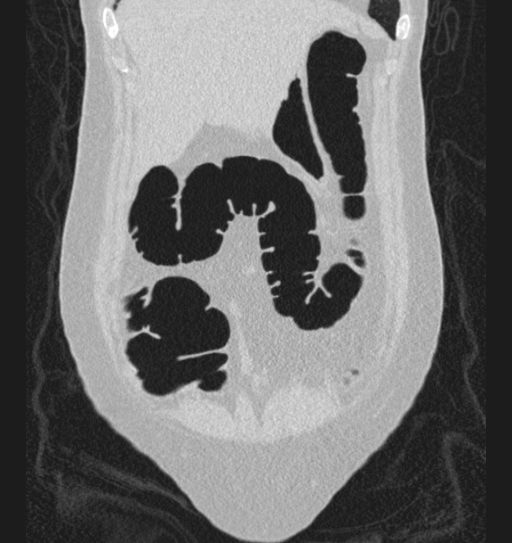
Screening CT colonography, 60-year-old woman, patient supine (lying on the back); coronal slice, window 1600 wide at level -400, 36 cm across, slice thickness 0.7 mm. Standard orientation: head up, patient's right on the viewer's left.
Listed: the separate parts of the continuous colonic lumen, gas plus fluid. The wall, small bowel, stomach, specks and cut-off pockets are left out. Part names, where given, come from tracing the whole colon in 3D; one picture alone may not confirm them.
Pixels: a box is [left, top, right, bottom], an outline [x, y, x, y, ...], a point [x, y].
4 separate pieces of colon lumen.
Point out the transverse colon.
Across the midline, outline [240, 156, 278, 164, 302, 183, 312, 201, 314, 228, 307, 234, 317, 237, 319, 252, 315, 269, 301, 273, 311, 274, 304, 282, 313, 285, 303, 302, 307, 305, 319, 288, 332, 297, 323, 279, 334, 265, 344, 264, 360, 278, 347, 310, 331, 325, 302, 328, 276, 309, 279, 295, 272, 289, 281, 281, 270, 284, 268, 274, 274, 271, 262, 260, 275, 247, 261, 247, 266, 232, 259, 230, 259, 220, 276, 210, 271, 199, 259, 214, 253, 202, 248, 215, 242, 208, 237, 213, 227, 198, 232, 219, 224, 230, 214, 230, 220, 244, 204, 259, 183, 262, 178, 253, 177, 263, 157, 264, 138, 251, 133, 236, 139, 228, 130, 229, 129, 217, 152, 168, 164, 166, 176, 179, 170, 206, 179, 231, 190, 174, 208, 163, 221, 170, 226, 158], 3.3 cm wide, filled with gas; splenic flexure running into the transverse colon, on the patient's left, [307, 32, 365, 193], 3.2 cm wide, gas only; on the patient's left, [344, 196, 363, 218], 1.4 cm wide, filled with gas.
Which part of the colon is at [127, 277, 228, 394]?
Cecum near the ascending colon, 3.9 cm wide, no fluid.